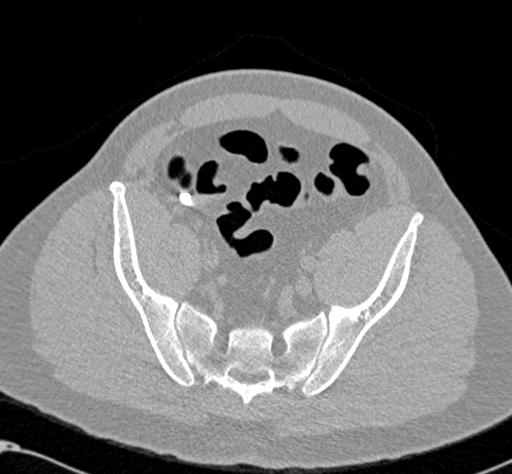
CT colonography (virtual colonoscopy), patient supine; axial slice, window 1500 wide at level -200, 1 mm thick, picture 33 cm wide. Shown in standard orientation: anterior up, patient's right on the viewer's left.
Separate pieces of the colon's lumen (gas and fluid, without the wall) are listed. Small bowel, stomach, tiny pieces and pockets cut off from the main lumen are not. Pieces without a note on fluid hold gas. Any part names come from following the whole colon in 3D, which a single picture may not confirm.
Pixels: a box is [left, top, right, bottom], an outline [x, y, x, y, ...], a point [x, y].
Height: about 7 cm below the top of the iliac crests. 5 separate pieces of colon lumen.
| Part | Side | Place | Width |
| --- | --- | --- | --- |
| cecum | on the patient's right | [169, 158, 183, 177] | 0.9 cm |
| rectosigmoid region | near the midline | outline [233, 202, 239, 203, 250, 215, 241, 225, 232, 231, 231, 237, 235, 240, 242, 240, 253, 232, 263, 230, 268, 232, 272, 237, 268, 247, 246, 255, 240, 255, 227, 241, 220, 230, 217, 220, 221, 216, 232, 212, 227, 206] | 1.3 cm |
| sigmoid colon | near the midline | outline [279, 172, 291, 174, 299, 182, 299, 190, 291, 204, 283, 205, 277, 202, 271, 202, 266, 198, 261, 201, 255, 210, 247, 199, 247, 194, 251, 190, 252, 184, 260, 184, 268, 176, 275, 182] | 1.7 cm |
| sigmoid colon | on the patient's left | [315, 173, 333, 193] | 1.0 cm |
| sigmoid colon near the descending colon | on the patient's left | outline [339, 144, 346, 144, 356, 148, 367, 159, 355, 167, 355, 173, 358, 176, 364, 177, 368, 182, 367, 188, 360, 194, 351, 194, 346, 189, 341, 178, 330, 169, 330, 166, 334, 163, 330, 152] | 1.7 cm |
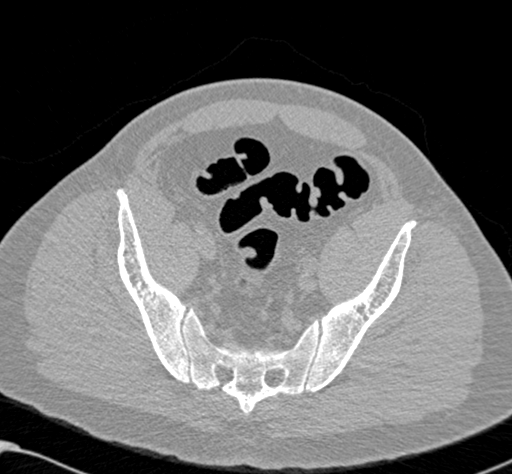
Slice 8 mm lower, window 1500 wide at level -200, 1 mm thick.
3 separate pieces of colon lumen.
| Part | Side | Place | Width |
| --- | --- | --- | --- |
| sigmoid colon near the rectum | near the midline | outline [282, 172, 296, 178, 294, 189, 297, 193, 302, 191, 303, 183, 308, 186, 308, 219, 299, 219, 293, 206, 289, 210, 289, 216, 279, 214, 268, 198, 261, 195, 258, 198, 260, 211, 237, 228, 225, 231, 221, 226, 220, 215, 227, 201, 238, 199, 249, 187] | 1.9 cm |
| rectum near the sigmoid colon | near the midline | outline [259, 229, 266, 229, 274, 232, 276, 234, 276, 240, 273, 253, 269, 261, 263, 267, 254, 267, 247, 262, 247, 259, 252, 260, 257, 256, 258, 254, 256, 249, 250, 245, 242, 246, 240, 245, 240, 241, 248, 234] | 1.5 cm |
| sigmoid colon near the descending colon | on the patient's left | outline [342, 156, 352, 158, 366, 173, 367, 187, 354, 198, 340, 190, 336, 195, 343, 201, 343, 205, 334, 209, 330, 204, 326, 204, 328, 214, 321, 215, 315, 208, 318, 206, 318, 198, 321, 197, 322, 193, 321, 189, 314, 184, 314, 176, 318, 169, 327, 169, 333, 173, 336, 184, 341, 186, 345, 176, 335, 158] | 1.6 cm |
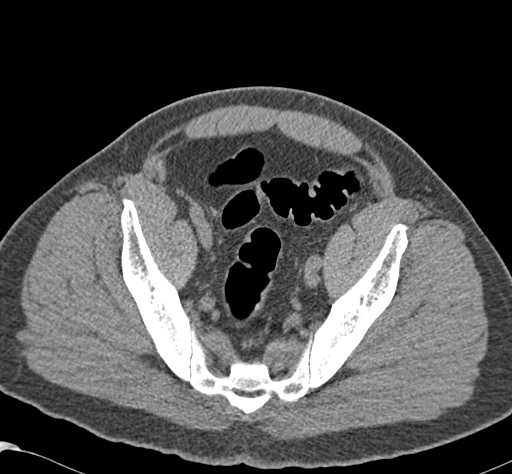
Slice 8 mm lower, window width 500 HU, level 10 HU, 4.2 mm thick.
Colon lumen: 3 pieces.
| Part | Side | Place | Width |
| --- | --- | --- | --- |
| rectosigmoid region | near the midline | [224, 192, 257, 226] | 1.6 cm |
| rectum near the sigmoid colon | near the midline | outline [259, 229, 272, 232, 279, 242, 279, 247, 273, 267, 265, 273, 264, 285, 258, 291, 251, 308, 242, 314, 234, 311, 231, 305, 227, 295, 227, 283, 231, 269, 236, 264, 248, 271, 252, 270, 253, 264, 242, 258, 240, 251, 252, 244, 253, 234] | 2.1 cm |
| sigmoid colon | on the patient's left | outline [328, 174, 349, 176, 353, 182, 350, 191, 346, 186, 340, 188, 344, 202, 338, 207, 332, 202, 328, 203, 331, 211, 328, 217, 316, 215, 311, 210, 308, 214, 309, 221, 300, 224, 296, 222, 294, 208, 291, 205, 287, 208, 286, 215, 283, 215, 272, 204, 269, 191, 272, 181, 286, 180, 297, 188, 303, 184, 306, 186, 306, 195, 314, 199, 318, 195, 315, 188, 319, 190, 323, 186, 322, 179] | 1.7 cm |